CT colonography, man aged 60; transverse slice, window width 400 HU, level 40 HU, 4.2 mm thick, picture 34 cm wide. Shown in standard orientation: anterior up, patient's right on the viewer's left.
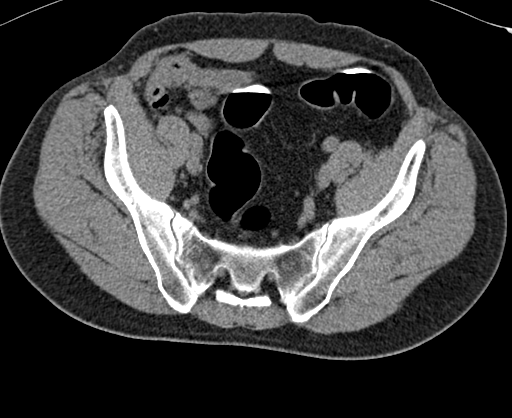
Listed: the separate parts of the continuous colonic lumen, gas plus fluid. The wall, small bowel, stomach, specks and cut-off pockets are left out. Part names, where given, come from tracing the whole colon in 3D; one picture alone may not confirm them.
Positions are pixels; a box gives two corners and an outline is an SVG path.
Patient prone (lying on the front): fluid settles along the anterior wall.
The slice lies about 7 cm below the iliac crests. Colon lumen: 3 pieces.
| Part | Side | Place | Width | Content |
| --- | --- | --- | --- | --- |
| rectosigmoid region | near the midline | x1=208 y1=135 x2=259 y2=213 | 2.8 cm | gas-filled, no fluid |
| sigmoid colon | near the midline | x1=225 y1=86 x2=268 y2=125 | 2.3 cm | 15% of it is fluid, tagged bright, near 880 HU, up to 6 mm deep, fluid at x1=232 y1=86 x2=267 y2=94 |
| sigmoid colon | on the patient's left | outline M353 69L367 70L370 75L384 84L387 100L378 114L371 115L358 104L356 86L351 89L348 101L342 100L341 92L336 86L332 87L328 104L311 101L302 94V89L311 83L329 81L341 75L343 71Z | 1.9 cm | fluid fills about 5%, contrast-tagged, about 850 HU, up to 4 mm deep, fluid at x1=342 y1=69 x2=369 y2=74 |